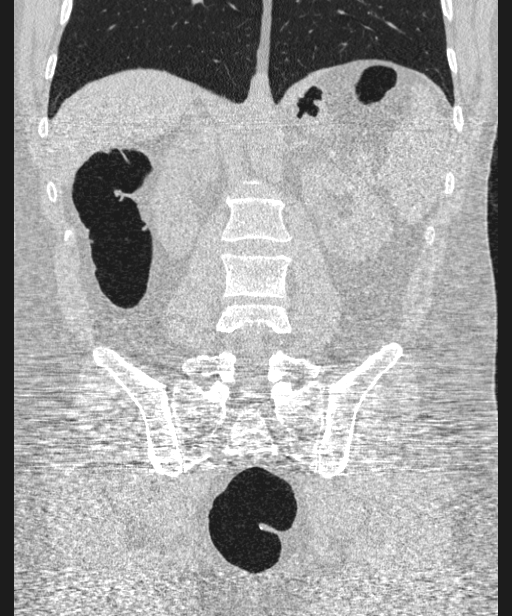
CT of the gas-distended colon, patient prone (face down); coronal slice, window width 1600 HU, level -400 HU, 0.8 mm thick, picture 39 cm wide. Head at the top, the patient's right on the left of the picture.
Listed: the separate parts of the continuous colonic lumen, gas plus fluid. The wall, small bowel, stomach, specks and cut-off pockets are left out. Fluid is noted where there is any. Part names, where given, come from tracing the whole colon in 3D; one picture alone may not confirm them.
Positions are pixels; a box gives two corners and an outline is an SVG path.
Colon lumen: 3 pieces.
1. Colonic loop, on the patient's right: x1=73 y1=149 x2=151 y2=308; 4.4 cm wide.
2. Colonic loop, near the midline: x1=209 y1=467 x2=296 y2=572; 3.9 cm wide; gas-filled; some tagged residue lies along the wall.
3. Colonic loop, on the patient's left: x1=356 y1=66 x2=395 y2=103; 2.2 cm wide.